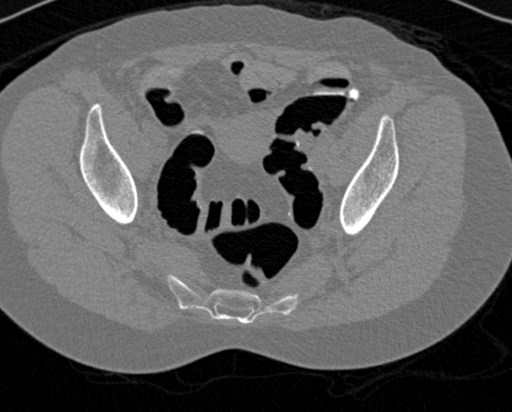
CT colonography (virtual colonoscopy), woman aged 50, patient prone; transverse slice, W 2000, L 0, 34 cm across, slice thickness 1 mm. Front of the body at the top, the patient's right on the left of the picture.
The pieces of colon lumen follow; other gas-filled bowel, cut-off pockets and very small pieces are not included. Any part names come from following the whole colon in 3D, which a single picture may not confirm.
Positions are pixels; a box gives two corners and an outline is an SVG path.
Height: about 10 cm below the iliac crests. 6 separate pieces of colon lumen.
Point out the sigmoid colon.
On the patient's right, outline M191 135L205 137L212 145L213 153L202 166L192 162L188 165L194 173L192 178L195 182L189 200L195 202L198 214L194 230L187 234L171 226L163 217L158 207V184L167 161L182 141Z, 2.3 cm wide, gas-filled; some tagged residue lies along the wall; on the patient's right, x1=206 y1=202 x2=221 y2=230, 0.8 cm wide, gas-filled, no fluid; near the midline, x1=232 y1=199 x2=258 y2=224, 0.9 cm wide, gas only; near the midline, outline M276 139L294 144L292 149L306 158L299 165L300 169L310 172L317 181L321 206L315 222L310 227H303L295 220V196L285 188L279 178L283 177L286 171L281 168L271 173L264 167V158L272 153L271 146Z, 1.8 cm wide, gas only; on the patient's left, outline M321 96H340L345 98V102L343 108L330 123L317 120L310 124L312 130H319L317 134L315 135L311 129L304 130L299 126L292 133L276 131L277 120L288 106L302 98Z, 1.8 cm wide, gas-filled; some tagged residue lies along the wall.
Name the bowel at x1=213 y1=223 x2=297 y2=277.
Rectosigmoid region, 2.8 cm wide, no fluid.